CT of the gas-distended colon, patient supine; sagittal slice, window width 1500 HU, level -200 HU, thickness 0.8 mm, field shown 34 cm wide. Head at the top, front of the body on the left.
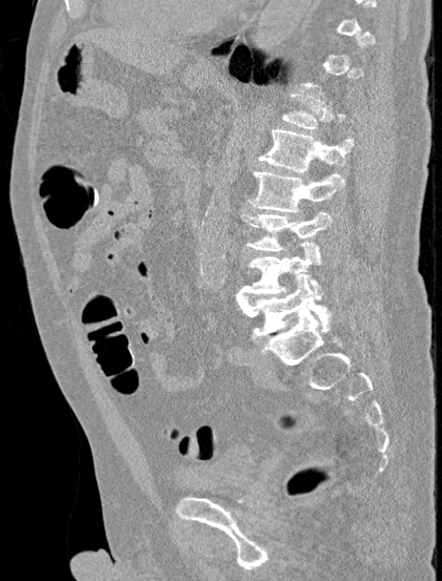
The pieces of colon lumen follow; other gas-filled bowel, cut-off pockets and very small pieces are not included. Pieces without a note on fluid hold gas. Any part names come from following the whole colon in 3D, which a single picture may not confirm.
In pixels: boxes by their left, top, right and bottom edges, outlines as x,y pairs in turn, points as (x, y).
The plane lies 2 cm left of the midline. Colon lumen: 7 pieces.
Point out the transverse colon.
(l=40, t=166, r=93, b=227), 2.9 cm wide, gas, with bright residue at its wall.
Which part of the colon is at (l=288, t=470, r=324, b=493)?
Rectum, 1.5 cm wide.
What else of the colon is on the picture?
Sigmoid colon, (l=82, t=296, r=116, b=323), 1.7 cm wide.
Sigmoid colon, outline (118,321,121,328,104,335,107,338,119,335,125,336,127,339,126,348,130,355,131,363,122,371,107,375,97,360,98,354,93,349,96,340,89,339,88,334,115,324), 2.4 cm wide, gas, with bright residue at its wall.
Sigmoid colon, (l=111, t=370, r=137, b=393), 1.6 cm wide.
Sigmoid colon, (l=179, t=437, r=187, b=453), 0.6 cm wide.
Sigmoid colon, (l=197, t=427, r=211, b=459), 1.0 cm wide.